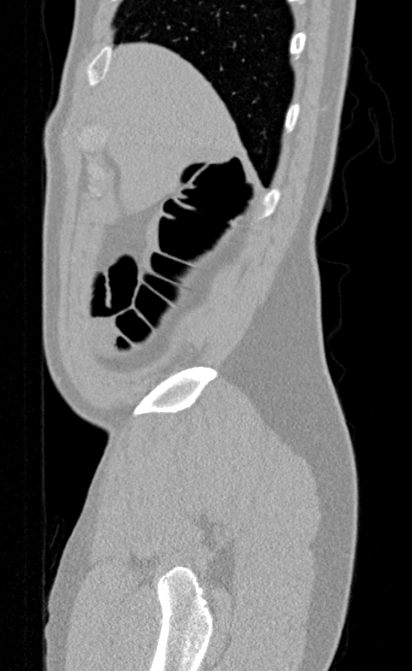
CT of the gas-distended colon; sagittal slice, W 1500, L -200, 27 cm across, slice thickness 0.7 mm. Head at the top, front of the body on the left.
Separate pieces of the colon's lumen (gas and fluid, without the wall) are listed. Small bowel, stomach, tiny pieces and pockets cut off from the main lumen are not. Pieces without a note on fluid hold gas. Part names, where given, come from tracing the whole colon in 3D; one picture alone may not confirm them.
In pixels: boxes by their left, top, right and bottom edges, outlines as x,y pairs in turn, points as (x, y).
Position: prone (lying on the front), as the fluid layers on the front side.
The plane lies 13 cm right of the midline. The open lumen of the colon shows in 7 places.
Cecum at outline (130,310,132,310,135,315,148,326,150,330,144,338,136,341,132,340,121,330,118,334,107,334,110,334,113,330,108,327,107,324,113,323,116,319,114,317,120,316,121,314): 1.4 cm wide, 15% of it is fluid, up to 9 mm deep, fluid at (l=107, t=322, r=120, b=334). Cecum at (l=107, t=337, r=128, b=347): 0.7 cm wide, both gas and fluid. Cecum near the ascending colon at outline (141,286,146,287,151,292,159,296,166,304,164,310,159,314,155,325,153,325,136,306,135,301): 1.6 cm wide. Ascending colon near the right colic (hepatic) flexure at outline (233,158,239,160,251,195,244,209,227,220,227,227,210,248,193,258,182,259,144,238,151,219,176,218,164,210,166,201,195,211,195,206,181,200,189,197,183,190,196,188,193,182,210,165,228,163): 3.4 cm wide, fluid fills about 5%, untagged (50 HU), up to 11 mm deep, fluid at (l=144, t=219, r=160, b=247). Cecum-ascending junction at outline (146,275,153,276,170,283,174,287,174,298,169,299,157,291,149,283,145,281): 0.9 cm wide. Ascending colon near the cecum at outline (154,253,159,254,162,257,177,261,178,263,184,264,186,266,180,274,175,275,173,277,175,280,172,280,171,278,166,277,154,270,151,263,151,258): 1.2 cm wide. Right colic (hepatic) flexure at (l=182, t=164, r=203, b=182): 0.5 cm wide.